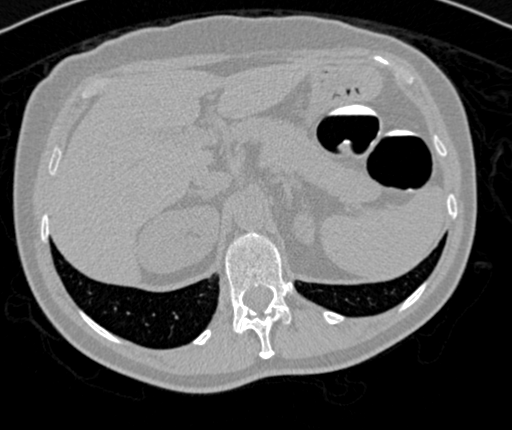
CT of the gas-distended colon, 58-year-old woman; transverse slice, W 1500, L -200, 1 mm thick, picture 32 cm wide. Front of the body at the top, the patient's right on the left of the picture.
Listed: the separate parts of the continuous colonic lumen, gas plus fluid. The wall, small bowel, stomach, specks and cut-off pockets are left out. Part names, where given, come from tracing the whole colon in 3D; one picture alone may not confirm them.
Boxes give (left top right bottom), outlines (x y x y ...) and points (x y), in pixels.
The fluid lies against the anterior wall of the bowel, so the patient is prone.
The slice lies about 12 cm above the iliac crests. 2 separate pieces of colon lumen.
1. Splenic flexure running into the transverse colon, on the patient's left: (317 105 378 152); 2.3 cm wide; fluid fills about 20%, contrast-tagged, about 1000 HU, up to 8 mm deep, fluid at (328 105 375 116).
2. Descending colon near the splenic flexure, on the patient's left: (367 131 431 188); 3.5 cm wide; fluid fills about 5%, contrast-tagged, about 1000 HU, up to 4 mm deep, fluid at (387 131 417 136).